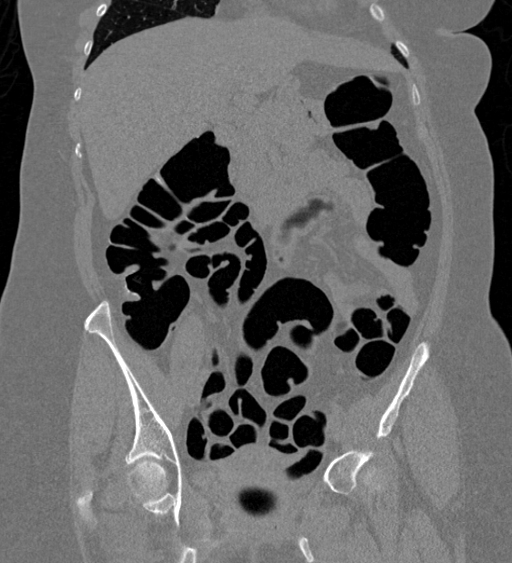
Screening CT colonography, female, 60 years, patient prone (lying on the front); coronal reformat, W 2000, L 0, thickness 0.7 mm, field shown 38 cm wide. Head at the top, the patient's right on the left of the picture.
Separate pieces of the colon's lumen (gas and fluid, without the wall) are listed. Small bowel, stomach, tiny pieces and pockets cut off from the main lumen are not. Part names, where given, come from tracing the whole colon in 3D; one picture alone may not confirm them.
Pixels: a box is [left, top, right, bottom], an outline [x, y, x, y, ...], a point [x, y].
The open lumen of the colon shows in 13 places.
Stretch from the ascending colon to the cecum, on the patient's right, at outline [125, 219, 146, 232, 150, 243, 157, 248, 150, 252, 151, 256, 164, 259, 168, 267, 163, 270, 163, 277, 150, 281, 151, 288, 157, 291, 178, 275, 189, 291, 186, 303, 154, 348, 143, 346, 131, 336, 126, 321, 132, 317, 123, 312, 125, 302, 141, 299, 138, 292, 129, 289, 126, 280, 140, 265, 127, 264, 122, 271, 114, 272, 106, 256, 109, 246, 137, 249, 111, 241, 115, 226, 130, 227]: 2.9 cm wide, gas-filled; some tagged residue lies along the wall. Ascending colon near the hepatic flexure, on the patient's right, at outline [135, 206, 142, 208, 158, 220, 161, 223, 159, 227, 153, 227, 152, 225, 145, 224, 134, 218, 131, 215, 131, 210]: 1.0 cm wide, no fluid. Hepatic flexure running into the ascending colon, on the patient's right, at outline [150, 179, 172, 196, 180, 207, 178, 215, 172, 219, 163, 217, 155, 210, 138, 201, 140, 192]: 1.8 cm wide, filled with gas. Hepatic flexure, on the patient's right, at outline [206, 132, 213, 134, 215, 145, 228, 151, 226, 173, 234, 191, 229, 195, 215, 196, 218, 191, 216, 187, 187, 202, 181, 201, 168, 186, 161, 169, 190, 141]: 3.8 cm wide, no fluid. Transverse colon near the hepatic flexure, on the patient's right, at [176, 221, 193, 233]: 0.7 cm wide, gas-filled, no fluid. Transverse colon running into the hepatic flexure, on the patient's right, at outline [227, 201, 229, 202, 215, 217, 203, 221, 196, 221, 188, 217, 194, 208, 198, 207, 204, 202, 218, 203]: 1.3 cm wide, gas-filled, no fluid. Rectum, near the midline, at [241, 491, 268, 510]: 1.3 cm wide, filled with gas. Sigmoid colon, on the patient's left, at outline [285, 278, 303, 279, 324, 294, 332, 310, 329, 323, 321, 331, 313, 332, 303, 345, 294, 341, 291, 333, 297, 326, 313, 331, 310, 321, 294, 318, 282, 323, 277, 319, 277, 329, 272, 336, 261, 346, 254, 347, 244, 337, 244, 322, 263, 294]: 3.0 cm wide, no fluid. Sigmoid colon, near the midline, at [262, 346, 306, 395]: 2.2 cm wide, filled with gas. Sigmoid colon, on the patient's left, at [293, 412, 325, 446]: 1.9 cm wide, filled with gas. Left colic (splenic) flexure, on the patient's left, at [325, 75, 391, 125]: 3.1 cm wide, filled with gas. Transverse colon, on the patient's left, at outline [382, 121, 394, 129, 400, 153, 415, 164, 427, 192, 430, 219, 428, 228, 422, 232, 425, 240, 422, 245, 411, 246, 418, 252, 407, 265, 382, 255, 380, 247, 384, 242, 374, 240, 367, 230, 371, 212, 385, 207, 376, 202, 376, 192, 367, 175, 392, 159, 362, 168, 348, 158, 333, 138, 334, 134, 362, 127, 375, 131]: 3.6 cm wide, no fluid. Junction of the sigmoid and descending colon, on the patient's left, at [356, 341, 394, 375]: 2.3 cm wide, filled with gas.